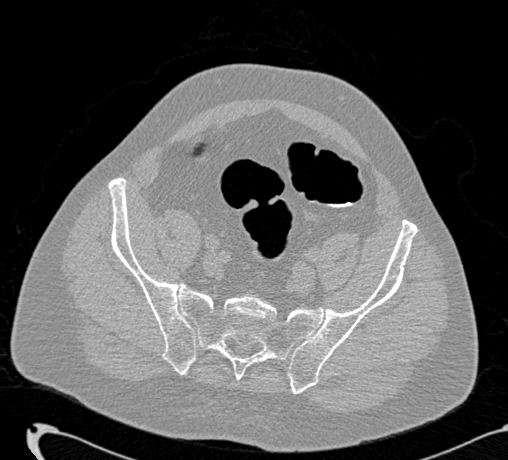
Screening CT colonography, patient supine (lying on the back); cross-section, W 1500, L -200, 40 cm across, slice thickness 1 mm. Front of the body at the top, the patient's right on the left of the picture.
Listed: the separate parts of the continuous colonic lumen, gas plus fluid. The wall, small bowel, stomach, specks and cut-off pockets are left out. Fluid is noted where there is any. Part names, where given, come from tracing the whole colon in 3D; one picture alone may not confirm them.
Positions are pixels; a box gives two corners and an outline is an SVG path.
Level: about 6 cm below the top of the iliac crests. 2 separate pieces of colon lumen.
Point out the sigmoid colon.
Sigmoid colon near the rectum, near the midline, outline M240 160H250L268 168L283 183L281 192L267 201L268 205L282 201L291 216L284 247L275 256L262 254L258 242L243 222L245 214L257 208L259 202L250 198L237 208L224 197L221 187L223 174Z, 3.1 cm wide; on the patient's left, x1=288 y1=143 x2=361 y2=207, 3.7 cm wide, a little fluid, contrast-tagged, about 890 HU, up to 5 mm deep, fluid at x1=328 y1=201 x2=352 y2=207.